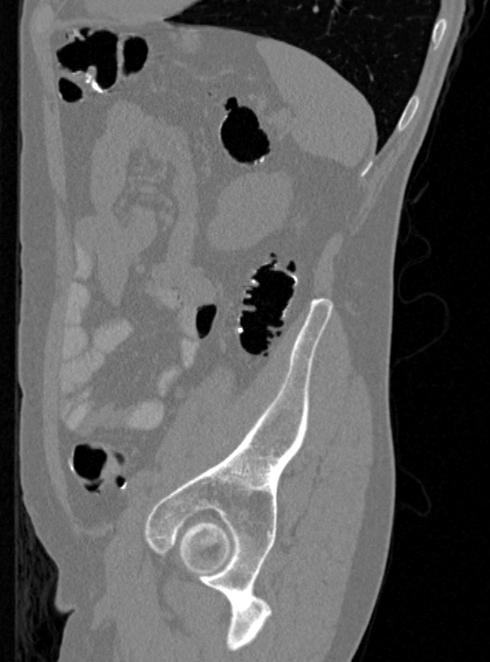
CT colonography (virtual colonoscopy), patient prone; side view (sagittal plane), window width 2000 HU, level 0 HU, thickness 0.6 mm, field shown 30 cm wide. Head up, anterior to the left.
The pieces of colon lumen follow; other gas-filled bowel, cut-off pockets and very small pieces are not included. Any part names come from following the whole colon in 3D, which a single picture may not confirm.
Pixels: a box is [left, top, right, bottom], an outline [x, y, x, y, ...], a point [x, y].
The plane lies 7 cm left of the midline. 6 separate pieces of colon lumen.
1. Splenic flexure running into the transverse colon: outline [84, 28, 87, 28, 87, 36, 93, 35, 96, 31, 109, 31, 116, 38, 114, 82, 101, 90, 93, 90, 83, 78, 83, 74, 97, 77, 98, 69, 94, 63, 88, 65, 85, 70, 79, 68, 73, 72, 71, 68, 65, 67, 60, 62, 57, 55, 64, 46, 74, 43, 76, 38, 84, 41, 86, 38, 81, 32]; 1.9 cm wide; fluid fills about 10%, contrast-tagged, about 720 HU, up to 13 mm deep, fluid at [83, 74, 103, 90].
2. Transverse colon: [59, 78, 80, 101]; 1.0 cm wide; filled with gas.
3. Sigmoid colon: [74, 446, 105, 479]; 1.7 cm wide; gas-filled, no fluid.
4. Splenic flexure: [124, 38, 147, 73]; 1.4 cm wide; filled with gas.
5. Descending colon: outline [231, 97, 234, 97, 238, 107, 246, 107, 254, 114, 257, 128, 265, 135, 268, 142, 267, 153, 261, 154, 252, 161, 238, 161, 229, 153, 222, 139, 223, 124, 232, 110, 226, 108, 228, 99]; 2.2 cm wide; gas only.
6. Descending colon near the sigmoid colon: outline [274, 261, 268, 270, 283, 272, 285, 276, 291, 277, 292, 291, 281, 310, 279, 319, 282, 324, 266, 325, 265, 328, 272, 336, 265, 338, 268, 342, 265, 349, 254, 354, 247, 351, 241, 342, 241, 333, 245, 331, 241, 317, 245, 310, 255, 312, 257, 307, 244, 303, 244, 299, 250, 299, 252, 296, 247, 291, 252, 291, 253, 287, 260, 285, 260, 282, 253, 278, 258, 269]; 2.0 cm wide; gas-filled; some tagged residue lies along the wall.